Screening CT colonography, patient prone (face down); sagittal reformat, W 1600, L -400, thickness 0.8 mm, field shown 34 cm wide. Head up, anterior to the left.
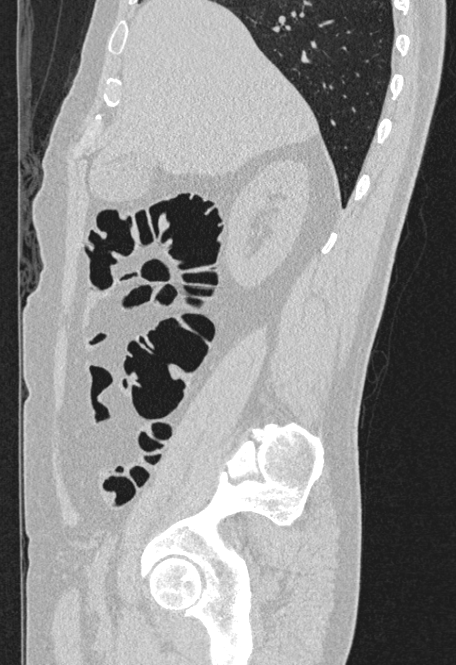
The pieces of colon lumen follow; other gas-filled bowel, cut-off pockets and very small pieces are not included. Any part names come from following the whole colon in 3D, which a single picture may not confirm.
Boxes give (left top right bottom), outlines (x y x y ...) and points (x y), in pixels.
The plane lies 8 cm right of the midline. The open lumen of the colon shows in 6 places.
1. Transverse colon near the hepatic flexure: outline (107 210 116 211 121 220 125 221 130 217 128 229 133 246 125 255 113 249 108 251 116 261 108 266 112 281 107 287 100 288 90 278 91 259 86 248 91 252 95 248 89 239 91 231 102 239 107 237 107 232 97 225 97 216); 1.8 cm wide; filled with gas.
2. Cecum: outline (185 314 208 319 213 325 213 335 210 341 200 336 207 349 194 369 187 371 175 363 166 364 170 378 184 384 182 397 167 414 147 418 133 402 132 387 142 386 137 373 132 370 128 374 125 369 127 356 133 357 128 346 135 342 153 354 140 342 140 336 154 350 148 334 169 318 198 335 182 317); 3.0 cm wide; no fluid.
3. Hepatic flexure: outline (141 211 144 211 146 222 152 238 152 241 146 244 143 244 141 242 140 232 136 220 136 214); 0.9 cm wide; gas only.
4. Hepatic flexure running into the ascending colon: outline (182 194 189 194 189 200 196 195 203 202 211 202 203 212 205 216 214 209 217 211 221 220 216 226 222 227 216 236 215 241 219 246 213 263 179 267 183 261 173 258 169 252 172 237 162 242 163 233 170 227 165 211 157 218 156 235 150 207); 3.3 cm wide; gas only.
5. Ascending colon near the hepatic flexure: (183 272 217 284); 0.9 cm wide; gas only.
6. Ascending colon: (184 286 212 295); 0.6 cm wide; no fluid.